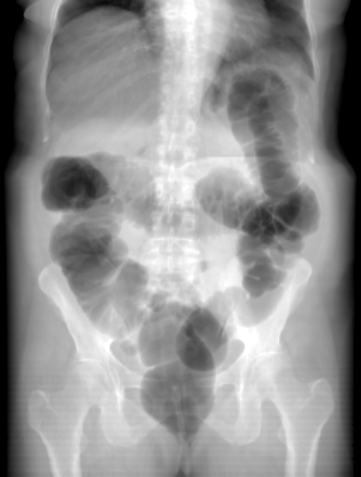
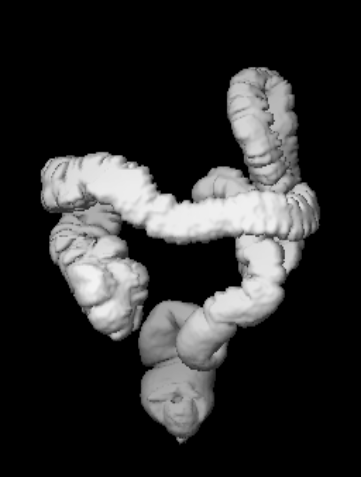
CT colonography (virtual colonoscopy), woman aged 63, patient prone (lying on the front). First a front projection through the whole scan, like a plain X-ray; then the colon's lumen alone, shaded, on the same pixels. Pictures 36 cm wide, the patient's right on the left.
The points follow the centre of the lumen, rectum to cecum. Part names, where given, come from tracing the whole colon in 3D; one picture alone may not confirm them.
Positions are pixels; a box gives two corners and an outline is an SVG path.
Rectum: (x=180, y=438) -> (x=186, y=405) -> (x=178, y=379) -> (x=170, y=361).
Upper rectum or lowest sigmoid colon: (x=170, y=361) -> (x=168, y=329) -> (x=191, y=315).
Sigmoid colon: (x=191, y=315) -> (x=211, y=342) -> (x=201, y=335) -> (x=226, y=309) -> (x=259, y=304) -> (x=271, y=270) -> (x=255, y=241) -> (x=254, y=207) -> (x=225, y=184) -> (x=211, y=199) -> (x=241, y=213) -> (x=272, y=230) -> (x=289, y=249) -> (x=285, y=266).
Sigmoid-descending junction: (x=285, y=266) -> (x=256, y=280) -> (x=254, y=263) -> (x=246, y=252).
Descending colon: (x=246, y=252) -> (x=267, y=223) -> (x=283, y=191) -> (x=280, y=158) -> (x=275, y=121) -> (x=275, y=103).
Left colic (splenic) flexure: (x=275, y=103) -> (x=255, y=84) -> (x=244, y=108).
Transverse colon: (x=244, y=108) -> (x=258, y=142) -> (x=268, y=174) -> (x=291, y=201) -> (x=302, y=212) -> (x=280, y=217) -> (x=245, y=220) -> (x=211, y=220) -> (x=171, y=222) -> (x=139, y=202) -> (x=108, y=180) -> (x=75, y=192) -> (x=59, y=191).
Hepatic flexure: (x=59, y=191) -> (x=68, y=184) -> (x=95, y=194) -> (x=96, y=204).
Ascending colon: (x=96, y=204) -> (x=85, y=237) -> (x=78, y=255) -> (x=82, y=260).
Cecum-ascending junction: (x=82, y=260) -> (x=98, y=274).
Cecum: (x=98, y=274) -> (x=104, y=303) -> (x=110, y=310).
Length along the centre, lowest rectum to cecum: 178 cm. Gas 2,030 mL, fluid 190 mL. The largest share of the fluid, 100 mL, is in the transverse colon. Widest in the rectum, 3.8 cm. The splenic flexure is 17 cm and the hepatic flexure 7 cm above the iliac crests. A sigmoid loop reaches 7 cm above the iliac crests.